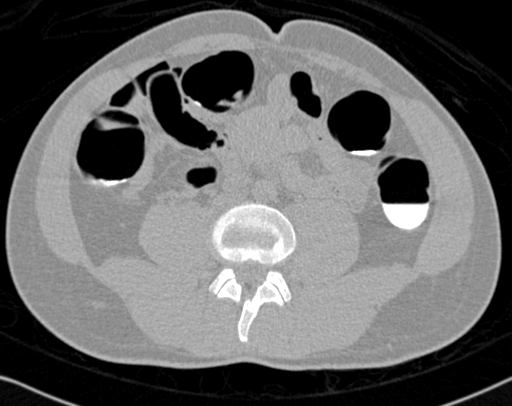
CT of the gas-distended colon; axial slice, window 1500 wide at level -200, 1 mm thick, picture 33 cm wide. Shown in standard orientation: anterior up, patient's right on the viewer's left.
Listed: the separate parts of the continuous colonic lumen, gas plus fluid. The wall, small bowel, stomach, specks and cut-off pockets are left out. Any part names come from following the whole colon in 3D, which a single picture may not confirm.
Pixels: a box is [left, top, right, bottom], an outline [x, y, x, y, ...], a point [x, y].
Patient supine: fluid settles along the posterior wall.
Level: about 2 cm above the iliac crests. 5 separate pieces of colon lumen.
Ascending colon, on the patient's right, at [77, 120, 143, 185]: 3.4 cm wide, 5% of it is fluid, contrast-tagged, about 390 HU, up to 6 mm deep, fluid at [89, 176, 127, 185]. Ascending colon, on the patient's right, at [104, 111, 137, 123]: 0.5 cm wide, gas-filled, no fluid. Transverse colon, near the midline, at [182, 51, 252, 111]: 2.8 cm wide, gas only. Transverse colon, on the patient's left, at [328, 91, 389, 155]: 3.5 cm wide, 5% of it is fluid, tagged (1070 HU), up to 4 mm deep, fluid at [350, 149, 376, 155]. Descending colon, on the patient's left, at [378, 159, 428, 229]: 2.9 cm wide, about 35% fluid, tagged bright, near 800 HU, up to 19 mm deep, fluid at [382, 201, 428, 229].